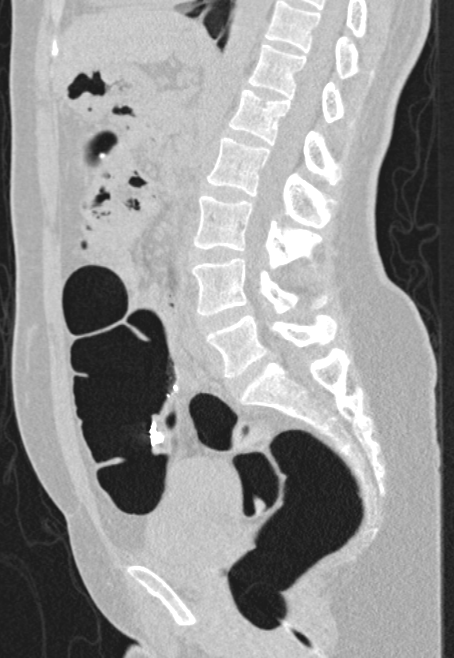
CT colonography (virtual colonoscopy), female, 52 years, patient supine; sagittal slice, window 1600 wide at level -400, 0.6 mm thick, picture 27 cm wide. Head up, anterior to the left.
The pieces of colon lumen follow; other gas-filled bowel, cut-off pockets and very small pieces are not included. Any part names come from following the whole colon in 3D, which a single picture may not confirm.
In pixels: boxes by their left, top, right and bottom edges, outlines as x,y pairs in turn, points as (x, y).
The plane lies in the midline. Colon lumen: 7 pieces.
1. Loop of colon: (l=63, t=266, r=126, b=333); 3.6 cm wide; gas only.
2. Loop of colon: (l=71, t=310, r=171, b=514); 4.6 cm wide; under 5% fluid, tagged (2440 HU), up to 9 mm deep, fluid at (l=148, t=422, r=162, b=447).
3. Loop of colon: (l=92, t=132, r=115, b=156); 0.9 cm wide; no fluid.
4. Loop of colon: (l=190, t=393, r=236, b=449); 2.2 cm wide; gas-filled, no fluid.
5. Loop of colon: outline (290,430,309,434,342,461,355,483,361,518,343,544,278,591,284,609,277,602,256,604,234,587,228,573,256,548,260,531,284,504,288,476,281,470,270,445,277,435); 4.5 cm wide; gas-filled, no fluid.
6. Rectum: outline (231,588,238,597,243,599,248,605,251,606,252,609,259,613,259,616,267,621,271,625,271,628,259,627,243,615,238,608); 0.7 cm wide; filled with gas.
7. Loop of colon: outline (249,453,260,453,268,461,277,479,277,492,275,499,268,507,260,496,253,495,254,511,247,515,244,511,244,490,241,476,235,466,234,459,236,456,248,455); 1.9 cm wide; no fluid.